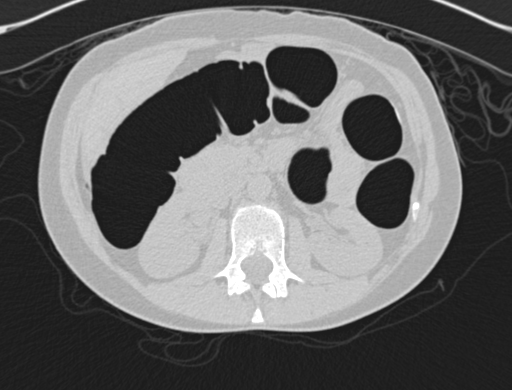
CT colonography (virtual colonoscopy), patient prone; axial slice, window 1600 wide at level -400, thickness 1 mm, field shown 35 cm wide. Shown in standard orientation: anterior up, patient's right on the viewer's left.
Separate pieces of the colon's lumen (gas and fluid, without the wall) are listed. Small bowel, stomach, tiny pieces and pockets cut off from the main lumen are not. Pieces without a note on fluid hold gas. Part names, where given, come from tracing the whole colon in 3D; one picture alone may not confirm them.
Positions are pixels; a box gives two corners and an outline is an SVG path.
Height: about 9 cm above the top of the iliac crests. 6 separate pieces of colon lumen.
Transverse colon running into the right colic (hepatic) flexure, on the patient's right, at outline M221 61H235L240 70L244 62L262 67L268 88L267 118L261 122L254 118L249 131L235 134L214 105L220 132L195 153L178 156L176 169L167 171L174 180L172 191L157 206L139 241L126 248L114 245L103 234L93 211V168L107 153L117 128L133 111L168 85Z: 5.0 cm wide. Transverse colon, on the patient's left, at x1=266 y1=47 x2=336 y2=106: 3.4 cm wide. Transverse colon, near the midline, at x1=273 y1=98 x2=308 y2=122: 1.3 cm wide. Sigmoid colon, on the patient's left, at x1=288 y1=149 x2=330 y2=202: 2.6 cm wide. Transverse colon, on the patient's left, at x1=343 y1=95 x2=401 y2=159: 3.6 cm wide. Descending colon, on the patient's left, at x1=357 y1=159 x2=413 y2=227: 3.5 cm wide.